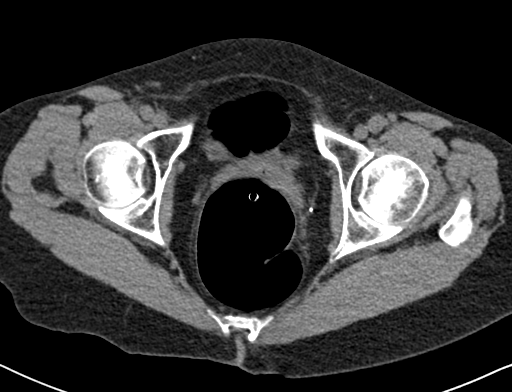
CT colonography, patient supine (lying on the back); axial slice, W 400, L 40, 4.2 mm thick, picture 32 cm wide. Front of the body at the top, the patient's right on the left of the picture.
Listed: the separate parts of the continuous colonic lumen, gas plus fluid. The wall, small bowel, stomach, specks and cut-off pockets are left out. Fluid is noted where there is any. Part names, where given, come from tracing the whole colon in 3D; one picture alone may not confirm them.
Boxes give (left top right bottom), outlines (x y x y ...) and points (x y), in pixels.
Height: about 13 cm below the iliac crests. 2 separate pieces of colon lumen.
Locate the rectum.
Near the midline, (199 182 299 308), 5.0 cm wide.
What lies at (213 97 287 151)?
Cecum, 2.9 cm wide.